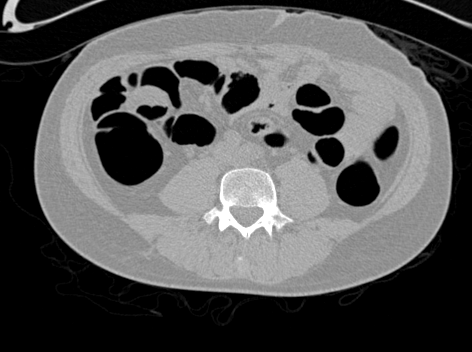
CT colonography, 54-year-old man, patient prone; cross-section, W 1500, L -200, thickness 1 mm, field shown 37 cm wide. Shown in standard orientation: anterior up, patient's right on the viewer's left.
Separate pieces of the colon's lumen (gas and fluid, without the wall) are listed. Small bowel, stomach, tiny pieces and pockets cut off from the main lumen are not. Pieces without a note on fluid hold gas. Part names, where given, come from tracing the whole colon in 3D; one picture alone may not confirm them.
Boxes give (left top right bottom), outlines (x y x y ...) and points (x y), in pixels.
Level: about 1 cm above the top of the iliac crests. Colon lumen: 4 pieces.
Colonic loop, on the patient's right, at (95 113 162 184): 4.4 cm wide. Colonic loop, near the midline, at (265 134 283 146): 0.9 cm wide. Colonic loop, on the patient's left, at (337 162 378 205): 3.0 cm wide. Colonic loop, on the patient's left, at (375 127 397 158): 1.5 cm wide.
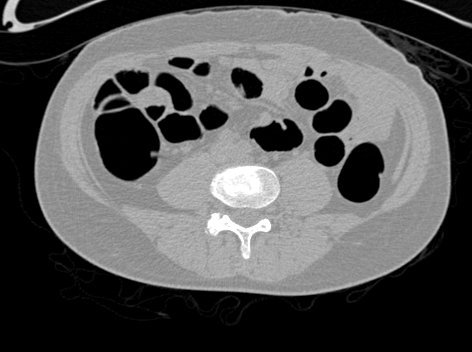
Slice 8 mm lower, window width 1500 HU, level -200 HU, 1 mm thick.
4 separate pieces of colon lumen.
Colonic loop, on the patient's right, at (95 108 158 179): 4.3 cm wide. Colonic loop, on the patient's right, at (105 100 128 109): 0.6 cm wide. Colonic loop, on the patient's left, at (250 119 302 150): 1.9 cm wide. Colonic loop, on the patient's left, at (338 143 383 201): 3.1 cm wide.
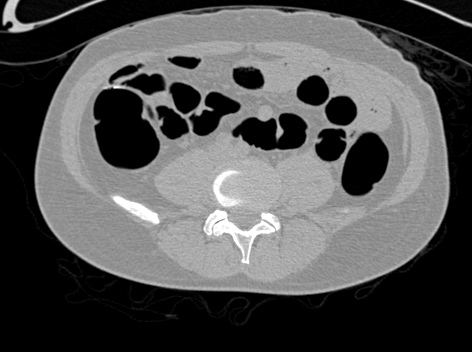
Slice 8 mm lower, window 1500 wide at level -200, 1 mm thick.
3 separate pieces of colon lumen.
Colonic loop, on the patient's right, at (94 89 158 168): 4.2 cm wide. Colonic loop, near the midline, at (233 114 306 149): 2.0 cm wide. Colonic loop, on the patient's left, at (342 133 387 194): 3.1 cm wide.